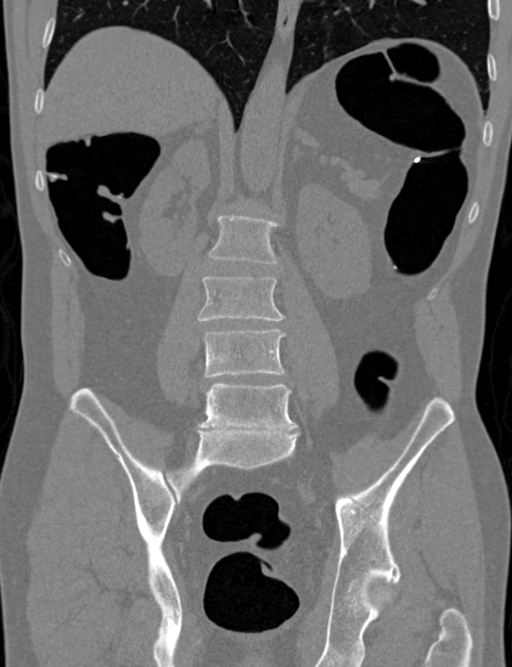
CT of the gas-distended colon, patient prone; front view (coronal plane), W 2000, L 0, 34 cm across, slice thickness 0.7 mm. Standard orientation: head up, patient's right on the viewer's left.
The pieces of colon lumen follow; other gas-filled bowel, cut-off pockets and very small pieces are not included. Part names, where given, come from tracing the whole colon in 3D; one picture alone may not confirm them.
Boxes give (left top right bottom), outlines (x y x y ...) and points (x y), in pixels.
6 separate pieces of colon lumen.
| Part | Side | Place | Width | Content |
| --- | --- | --- | --- | --- |
| right colic (hepatic) flexure running into the ascending colon | on the patient's right | outline (129 132 155 140 159 152 131 195 113 193 103 184 96 187 98 196 118 204 120 214 102 210 101 216 111 224 121 220 126 237 124 246 129 251 126 274 110 278 90 271 60 229 48 180 66 181 68 176 47 170 47 152 59 143 82 140 89 147 93 136) | 3.6 cm | gas-filled, no fluid |
| rectum near the sigmoid colon | near the midline | (203 493 289 547) | 2.7 cm | filled with gas |
| rectum | near the midline | (204 553 298 631) | 4.3 cm | filled with gas |
| descending colon near the left colic (splenic) flexure | on the patient's left | outline (378 52 391 70 388 79 392 83 397 80 429 87 443 98 463 125 460 145 451 148 459 149 457 157 466 174 463 201 431 263 413 274 400 271 388 252 385 230 389 211 414 163 423 163 421 158 443 156 452 149 425 151 402 144 366 127 345 110 337 95 338 73 354 58) | 4.2 cm | gas only |
| descending colon near the sigmoid colon | on the patient's left | (355 351 396 408) | 1.7 cm | filled with gas |
| left colic (splenic) flexure | on the patient's left | (387 44 438 80) | 2.0 cm | gas only |